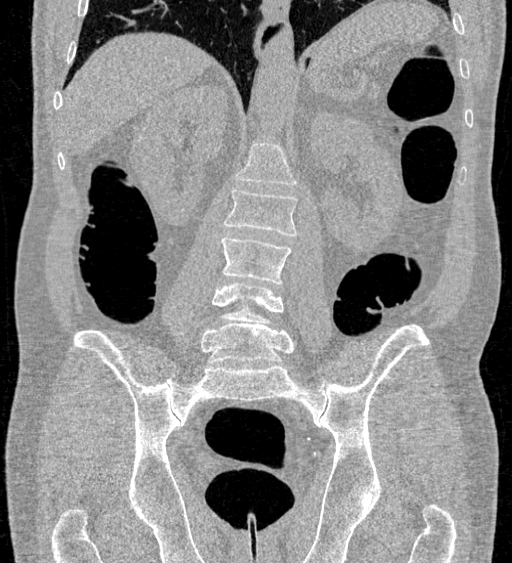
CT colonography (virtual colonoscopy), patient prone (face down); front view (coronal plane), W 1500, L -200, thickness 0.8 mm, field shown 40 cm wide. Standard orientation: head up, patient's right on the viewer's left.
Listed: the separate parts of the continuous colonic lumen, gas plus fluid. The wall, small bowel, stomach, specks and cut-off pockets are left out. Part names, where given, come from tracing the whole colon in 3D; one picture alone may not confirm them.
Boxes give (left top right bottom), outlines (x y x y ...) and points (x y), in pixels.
Colon lumen: 6 pieces.
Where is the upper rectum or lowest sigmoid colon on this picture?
Near the midline, (206 408 284 467), 4.0 cm wide, gas-filled, no fluid.
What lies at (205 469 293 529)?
Rectum, 3.6 cm wide, gas only.
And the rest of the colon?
Ascending colon near the hepatic flexure, on the patient's right, (79 166 157 322), 5.0 cm wide, gas-filled, no fluid.
Descending colon near the sigmoid colon, on the patient's left, outline (382 254 402 256 403 265 409 272 409 259 413 260 420 271 418 284 408 299 392 306 385 306 376 295 374 299 380 308 366 306 365 310 372 315 380 314 379 322 368 331 346 334 334 320 335 301 341 300 337 294 340 284 350 270 364 266), 3.3 cm wide, no fluid.
Descending colon near the left colic (splenic) flexure, on the patient's left, (387 58 453 120), 4.5 cm wide, gas-filled, no fluid.
Descending colon, on the patient's left, (401 126 456 203), 4.1 cm wide, filled with gas.